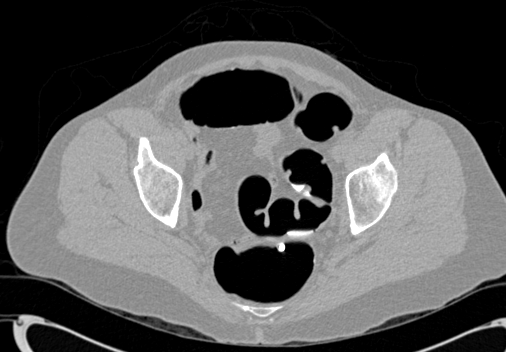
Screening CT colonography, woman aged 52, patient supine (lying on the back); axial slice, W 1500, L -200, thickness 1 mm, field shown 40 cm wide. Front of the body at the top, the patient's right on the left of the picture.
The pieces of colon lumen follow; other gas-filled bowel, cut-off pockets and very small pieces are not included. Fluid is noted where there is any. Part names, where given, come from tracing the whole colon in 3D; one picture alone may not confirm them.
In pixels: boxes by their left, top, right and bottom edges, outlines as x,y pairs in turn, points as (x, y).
Height: about 12 cm below the top of the iliac crests. The open lumen of the colon shows in 5 places.
1. Transverse colon, near the midline: (l=180, t=69, r=293, b=126); 4.3 cm wide.
2. Sigmoid colon near the rectum, across the midline: (l=214, t=243, r=313, b=301); 4.2 cm wide; under 5% fluid, tagged (2380 HU), up to 5 mm deep, fluid at (l=278, t=243, r=284, b=249).
3. Sigmoid colon, near the midline: outline (251,176,262,177,270,188,265,206,253,211,255,216,263,213,262,223,265,228,270,225,269,208,279,199,292,201,292,215,296,220,301,217,301,200,307,200,318,208,329,206,330,210,316,227,290,228,278,235,258,234,246,225,239,208,240,188); 2.3 cm wide; gas, with bright residue at its wall.
4. Sigmoid colon, on the patient's left: outline (304,149,319,154,321,156,320,163,322,165,325,164,327,167,331,176,330,201,312,194,312,187,309,184,290,180,292,171,290,168,284,168,284,160,296,151); 2.3 cm wide; gas-filled; some tagged residue lies along the wall.
5. Sigmoid colon, on the patient's left: (l=295, t=93, r=351, b=140); 2.7 cm wide.